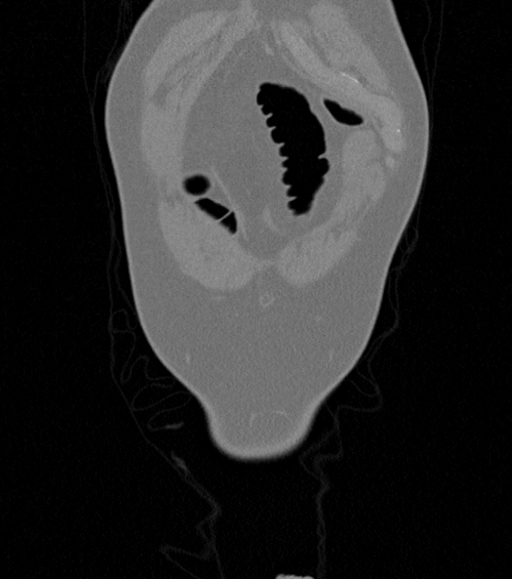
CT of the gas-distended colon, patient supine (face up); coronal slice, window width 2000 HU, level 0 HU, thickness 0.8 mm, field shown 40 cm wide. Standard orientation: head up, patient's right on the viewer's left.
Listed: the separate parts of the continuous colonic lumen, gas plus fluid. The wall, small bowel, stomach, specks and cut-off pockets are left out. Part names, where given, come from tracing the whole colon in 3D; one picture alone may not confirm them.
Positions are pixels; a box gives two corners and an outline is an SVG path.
The open lumen of the colon shows in 2 places.
1. Transverse colon, on the patient's right: x1=186 y1=176 x2=207 y2=193; 1.4 cm wide; no fluid.
2. Transverse colon, on the patient's left: outline M263 84L289 88L302 95L323 133L324 150L317 158L326 160L327 169L308 208L299 213L290 207L289 203L297 197L288 195L292 185L283 179L288 170L283 163L289 158L280 151L285 142L274 140L272 131L276 126L267 123L273 113L265 114L264 105L257 100Z; 3.1 cm wide; filled with gas.